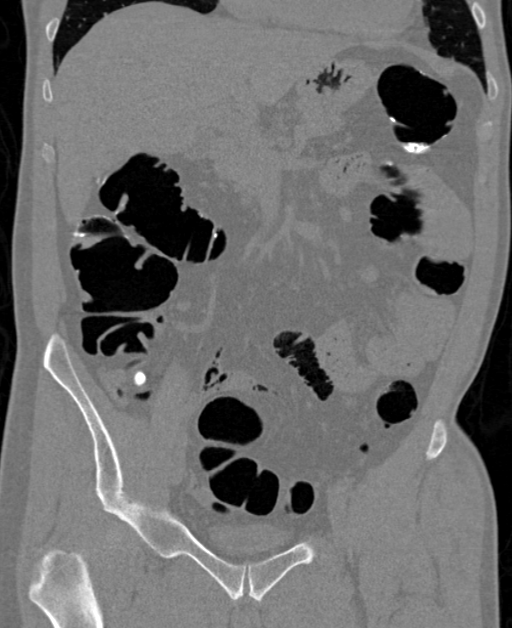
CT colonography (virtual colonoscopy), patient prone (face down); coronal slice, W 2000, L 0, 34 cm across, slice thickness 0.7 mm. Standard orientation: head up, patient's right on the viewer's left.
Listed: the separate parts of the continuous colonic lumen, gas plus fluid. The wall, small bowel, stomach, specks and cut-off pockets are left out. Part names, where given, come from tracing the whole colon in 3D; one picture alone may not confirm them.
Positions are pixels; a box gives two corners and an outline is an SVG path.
Colon lumen: 12 pieces.
1. Cecum, on the patient's right: x1=71 y1=237 x2=177 y2=311; 3.6 cm wide; no fluid.
2. Cecum-ascending junction, on the patient's right: outline M91 216H104L106 219L113 221L118 226L115 230H111L109 232H89L86 235L77 236L75 233L77 227L83 221H85Z; 1.1 cm wide; a trace of fluid.
3. Cecum, on the patient's right: x1=82 y1=317 x2=152 y2=355; 1.3 cm wide; no fluid.
4. Transverse colon running into the right colic (hepatic) flexure, on the patient's right: outline M138 154L156 158L153 168L164 164V172H175L178 179L173 186L180 189L179 209L183 213L189 208L200 219L211 222L203 260L187 259L189 241L181 259L171 257L150 243L133 224L119 220L117 215L124 212L129 201L125 191L113 210L101 201L100 191L109 177Z; 3.4 cm wide; gas only.
5. Sigmoid colon, near the midline: x1=199 y1=397 x2=261 y2=442; 2.8 cm wide; no fluid.
6. Sigmoid colon, on the patient's right: x1=200 y1=447 x2=232 y2=469; 1.3 cm wide; gas only.
7. Transverse colon, near the midline: x1=210 y1=231 x2=224 y2=258; 0.6 cm wide; gas only.
8. Sigmoid colon, near the midline: x1=210 y1=459 x2=277 y2=514; 2.4 cm wide; no fluid.
9. Sigmoid colon, near the midline: x1=292 y1=482 x2=313 y2=513; 1.4 cm wide; gas-filled, no fluid.
10. Transverse colon, on the patient's left: x1=371 y1=196 x2=419 y2=241; 2.1 cm wide; filled with gas.
11. Sigmoid colon, on the patient's left: x1=377 y1=381 x2=416 y2=422; 2.0 cm wide; gas only.
12. Descending colon running into the left colic (splenic) flexure, on the patient's left: outline M393 66L412 68L422 77L436 81L445 87L442 94L450 95L454 101V116L444 123L449 129L437 139L426 141L428 147L422 152H407L403 148L409 142L400 140L395 129L398 126L410 128L388 113L379 94V79Z; 3.4 cm wide; fluid fills about 5%, tagged bright, near 1030 HU, fluid at x1=403 y1=142 x2=428 y2=153.